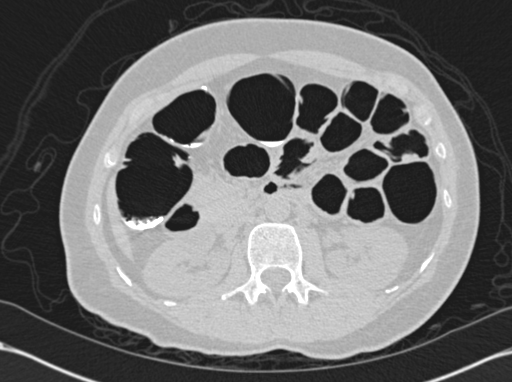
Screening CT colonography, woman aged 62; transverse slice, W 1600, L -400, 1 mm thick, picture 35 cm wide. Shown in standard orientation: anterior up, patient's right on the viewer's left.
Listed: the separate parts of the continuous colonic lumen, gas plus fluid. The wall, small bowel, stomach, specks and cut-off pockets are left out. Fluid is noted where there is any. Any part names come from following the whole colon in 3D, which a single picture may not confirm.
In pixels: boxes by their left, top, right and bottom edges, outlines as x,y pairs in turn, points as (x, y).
Position: supine (face up), as the fluid layers on the posterior side.
Height: about 8 cm above the top of the iliac crests. The open lumen of the colon shows in 4 places.
1. Ascending colon near the hepatic flexure, on the patient's right: (l=116, t=133, r=191, b=229); 4.1 cm wide; 10% of it is fluid, tagged bright, near 680 HU, up to 10 mm deep, fluid at (l=122, t=215, r=164, b=229).
2. Transverse colon near the hepatic flexure, on the patient's right: (l=153, t=90, r=215, b=143); 2.9 cm wide; gas-filled; some tagged residue lies along the wall.
3. Transverse colon, near the midline: (l=228, t=74, r=294, b=146); 4.0 cm wide; a little fluid, tagged bright, near 860 HU, up to 5 mm deep, fluid at (l=261, t=139, r=283, b=146).
4. Descending colon, on the patient's left: (l=383, t=162, r=435, b=222); 3.4 cm wide.
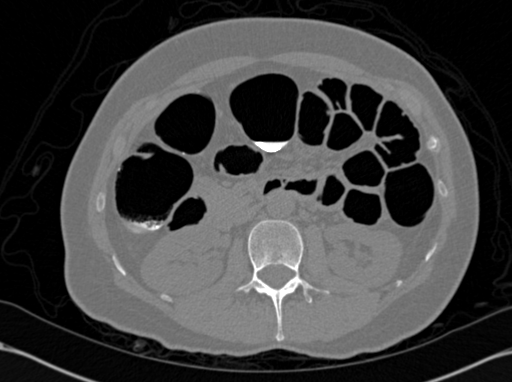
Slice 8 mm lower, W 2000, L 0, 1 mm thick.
4 separate pieces of colon lumen.
1. Ascending colon near the hepatic flexure, on the patient's right: (l=116, t=144, r=192, b=232); 4.1 cm wide; fluid fills about 10%, contrast-tagged, about 230 HU, up to 13 mm deep, fluid at (l=123, t=214, r=162, b=232).
2. Transverse colon near the hepatic flexure, on the patient's right: (l=155, t=94, r=214, b=153); 3.6 cm wide.
3. Transverse colon, near the midline: (l=230, t=74, r=297, b=151); 4.1 cm wide; 5% of it is fluid, contrast-tagged, about 1660 HU, up to 8 mm deep, fluid at (l=253, t=140, r=287, b=151).
4. Descending colon, on the patient's left: (l=385, t=164, r=432, b=225); 3.2 cm wide.
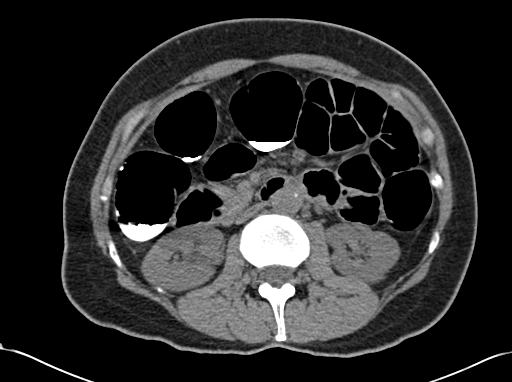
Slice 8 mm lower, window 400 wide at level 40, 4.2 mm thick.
4 separate pieces of colon lumen.
1. Ascending colon, on the patient's right: (l=117, t=152, r=188, b=241); 3.4 cm wide; 20% of it is fluid, tagged (780 HU), up to 18 mm deep, fluid at (l=121, t=216, r=166, b=241).
2. Transverse colon near the hepatic flexure, on the patient's right: (l=156, t=93, r=214, b=161); 3.7 cm wide; under 5% fluid, contrast-tagged, about 660 HU, up to 5 mm deep, fluid at (l=182, t=154, r=200, b=161).
3. Transverse colon, near the midline: (l=232, t=73, r=300, b=150); 3.6 cm wide; 10% of it is fluid, contrast-tagged, about 2270 HU, up to 8 mm deep, fluid at (l=249, t=139, r=287, b=150).
4. Descending colon, on the patient's left: (l=383, t=171, r=430, b=219); 3.0 cm wide.